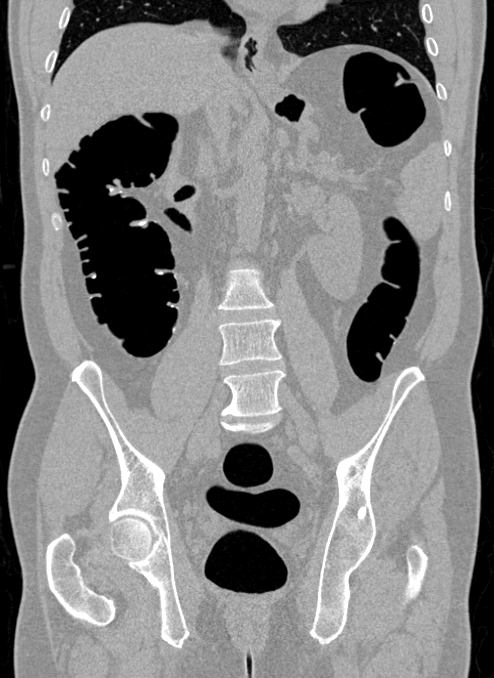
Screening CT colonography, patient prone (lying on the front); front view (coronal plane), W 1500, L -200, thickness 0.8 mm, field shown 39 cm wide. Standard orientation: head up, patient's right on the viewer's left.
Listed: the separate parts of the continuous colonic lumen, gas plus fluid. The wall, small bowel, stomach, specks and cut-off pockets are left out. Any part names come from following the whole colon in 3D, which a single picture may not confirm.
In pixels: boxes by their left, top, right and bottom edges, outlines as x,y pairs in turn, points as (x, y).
6 separate pieces of colon lumen.
1. Hepatic flexure running into the ascending colon, on the patient's right: outline (146,113,169,115,177,123,163,171,156,178,151,171,146,185,123,186,118,177,104,185,108,196,134,199,143,207,144,217,128,225,159,225,173,258,172,268,153,271,172,273,178,299,165,304,176,309,176,319,165,345,141,356,99,322,91,300,102,294,90,293,86,284,97,273,85,275,83,263,90,259,82,259,81,252,89,247,78,246,88,236,73,237,73,222,65,216,69,208,59,198,70,192,57,185,55,175,66,163,75,169,71,154,108,122,132,116,152,129); 5.1 cm wide; gas, with bright residue at its wall.
2. Rectum, across the midline: (l=205, t=531, r=286, b=592); 4.6 cm wide; filled with gas.
3. Sigmoid colon, near the midline: (l=207, t=486, r=299, b=526); 2.8 cm wide; gas-filled, no fluid.
4. Upper rectum or lowest sigmoid colon, near the midline: (l=223, t=444, r=272, b=487); 3.2 cm wide; gas-filled, no fluid.
5. Descending colon running into the splenic flexure, on the patient's left: (l=344, t=52, r=424, b=145); 4.2 cm wide; filled with gas.
6. Descending colon near the sigmoid colon, on the patient's left: outline (389,218,403,225,417,249,418,278,400,332,397,336,388,334,393,340,384,358,379,351,374,353,381,363,379,375,367,381,351,366,347,338,357,312,378,285,401,287,382,275,386,251,401,242,389,238,384,226); 3.1 cm wide; no fluid.